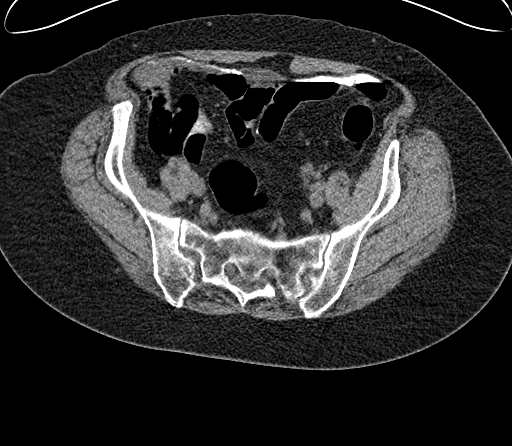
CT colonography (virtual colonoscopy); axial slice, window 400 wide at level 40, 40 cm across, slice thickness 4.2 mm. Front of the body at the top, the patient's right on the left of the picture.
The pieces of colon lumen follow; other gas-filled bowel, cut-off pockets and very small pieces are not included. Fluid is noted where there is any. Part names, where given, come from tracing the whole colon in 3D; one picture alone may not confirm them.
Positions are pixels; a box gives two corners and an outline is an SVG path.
The fluid lies against the front wall of the bowel, so the patient is prone (lying on the front).
Level: about 7 cm below the iliac crests. 4 separate pieces of colon lumen.
1. Colon, near the midline: x1=211 y1=163 x2=255 y2=209; 3.1 cm wide.
2. Colon, on the patient's left: outline M318 77L339 79L340 82L328 96L299 99L293 107L285 109L281 123L273 136L266 137L261 132V123L266 111L270 106L283 107L274 98L277 93L288 84L295 83L296 80Z; 1.6 cm wide; 10% of it is fluid, tagged bright, near 590 HU, up to 6 mm deep, fluid at x1=299 y1=77 x2=340 y2=84.
3. Colon, on the patient's left: x1=344 y1=107 x2=371 y2=138; 2.1 cm wide.
4. Colon, on the patient's left: outline M358 75H367L378 80V84L382 89L381 96L376 98L373 97L360 87L359 84L356 82V77Z; 1.3 cm wide; 40% of it is fluid, contrast-tagged, about 790 HU, up to 8 mm deep, fluid at x1=356 y1=75 x2=379 y2=84.
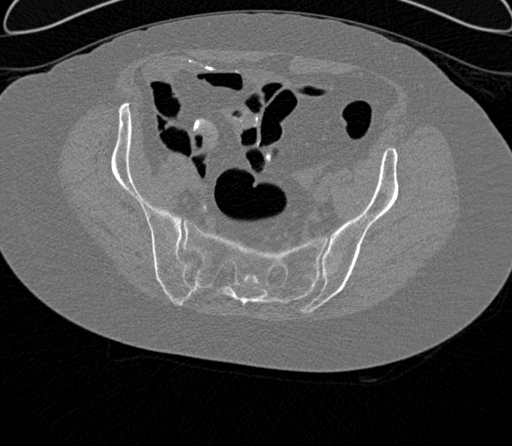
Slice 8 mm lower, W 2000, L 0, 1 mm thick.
The open lumen of the colon shows in 4 places.
1. Colon, near the midline: x1=215 y1=169 x2=285 y2=219; 3.0 cm wide.
2. Colon, near the midline: outline M284 90L291 92L296 99V103L278 122L281 129L279 137L267 144L260 145L262 140L261 125L265 109Z; 1.6 cm wide.
3. Colon, on the patient's left: x1=304 y1=87 x2=321 y2=94; 0.6 cm wide.
4. Colon, on the patient's left: x1=343 y1=101 x2=370 y2=138; 2.0 cm wide.
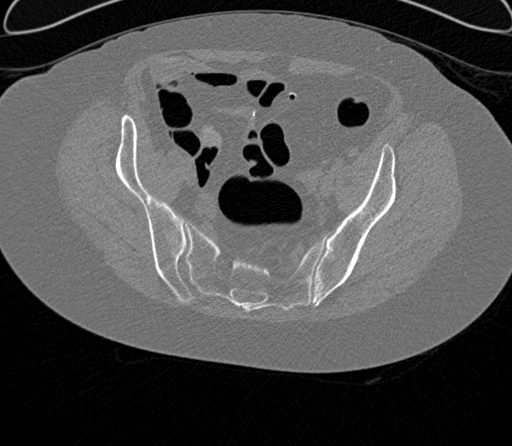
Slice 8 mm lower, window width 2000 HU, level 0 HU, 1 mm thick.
The open lumen of the colon shows in 3 places.
1. Colon, near the midline: x1=219 y1=177 x2=301 y2=223; 3.3 cm wide.
2. Colon, near the midline: x1=261 y1=124 x2=288 y2=165; 1.6 cm wide.
3. Colon, on the patient's left: x1=338 y1=99 x2=368 y2=126; 1.8 cm wide.